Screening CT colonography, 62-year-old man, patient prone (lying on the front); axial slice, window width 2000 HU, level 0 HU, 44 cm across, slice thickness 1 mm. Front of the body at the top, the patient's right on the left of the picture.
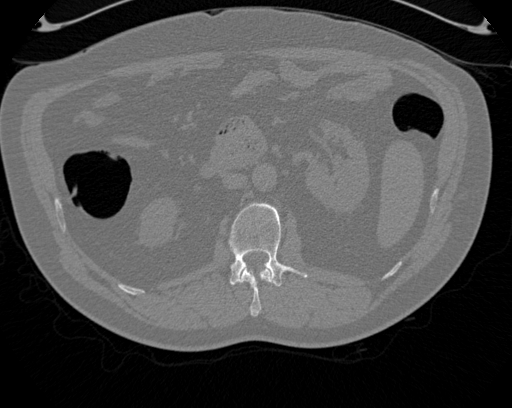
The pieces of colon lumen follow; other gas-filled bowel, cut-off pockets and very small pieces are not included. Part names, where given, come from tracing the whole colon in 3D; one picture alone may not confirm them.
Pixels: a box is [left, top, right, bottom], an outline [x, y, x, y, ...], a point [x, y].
The slice lies about 8 cm above the top of the iliac crests. The open lumen of the colon shows in 2 places.
1. Colon, on the patient's right: [64, 151, 130, 217]; 4.4 cm wide; gas only.
2. Colon, on the patient's left: [393, 94, 442, 137]; 2.8 cm wide; gas-filled, no fluid.